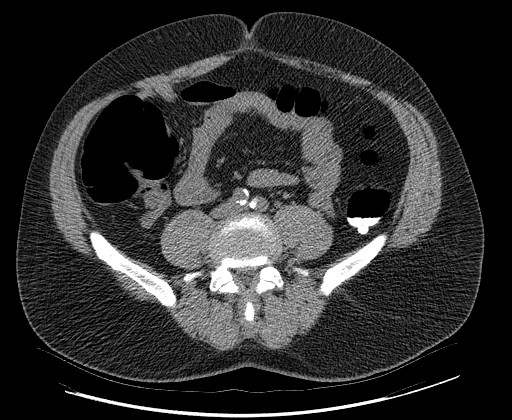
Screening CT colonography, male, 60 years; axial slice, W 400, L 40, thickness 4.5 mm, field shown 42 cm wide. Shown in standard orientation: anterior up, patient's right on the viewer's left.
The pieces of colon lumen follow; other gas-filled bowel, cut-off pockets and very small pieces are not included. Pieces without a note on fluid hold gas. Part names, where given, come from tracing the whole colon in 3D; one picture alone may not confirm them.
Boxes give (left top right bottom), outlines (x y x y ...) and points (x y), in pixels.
Patient supine (lying on the back): fluid settles along the back wall.
Height: about 1 cm below the top of the iliac crests. Colon lumen: 4 pieces.
1. Cecum near the ascending colon, on the patient's right: (83 97 169 201); 4.4 cm wide.
2. Transverse colon, on the patient's left: (278 89 292 109); 1.2 cm wide.
3. Transverse colon, on the patient's left: (296 90 319 113); 1.7 cm wide.
4. Sigmoid-descending junction, on the patient's left: outline (366 190 371 193 380 192 385 195 388 201 384 203 384 209 378 215 377 221 370 225 366 232 361 233 349 220 355 214 353 212 348 212 350 200 353 195); 2.5 cm wide; fluid fills about 30%, contrast-tagged, about 600 HU, up to 16 mm deep, fluid at (349 215 378 233).
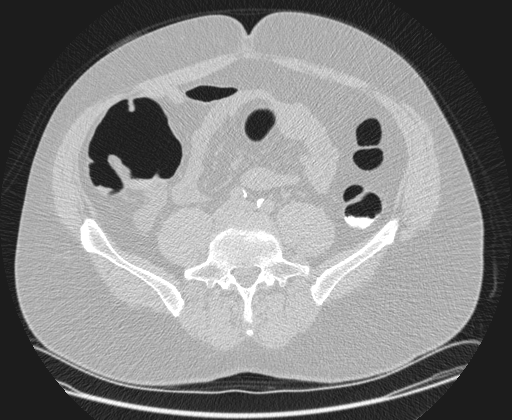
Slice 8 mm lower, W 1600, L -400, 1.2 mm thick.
Colon lumen: 6 pieces.
1. Cecum, on the patient's right: (89 98 181 191); 4.7 cm wide; a little fluid, not tagged, about 60 HU, up to 7 mm deep, fluid at (141 174 164 182).
2. Sigmoid colon, near the midline: (246 110 273 139); 1.8 cm wide.
3. Sigmoid-descending junction, on the patient's left: (344 185 361 200); 0.8 cm wide.
4. Sigmoid-descending junction, on the patient's left: outline (370 193 378 198 380 209 374 213 373 220 368 225 364 227 351 225 345 219 345 217 349 215 348 212 345 212 347 210 346 208 360 202); 2.0 cm wide; fluid fills about 35%, tagged (630 HU), up to 11 mm deep, fluid at (345 214 373 227).
5. Sigmoid-descending junction, on the patient's left: (353 149 381 169); 1.6 cm wide.
6. Sigmoid colon near the descending colon, on the patient's left: (357 119 380 145); 1.9 cm wide.
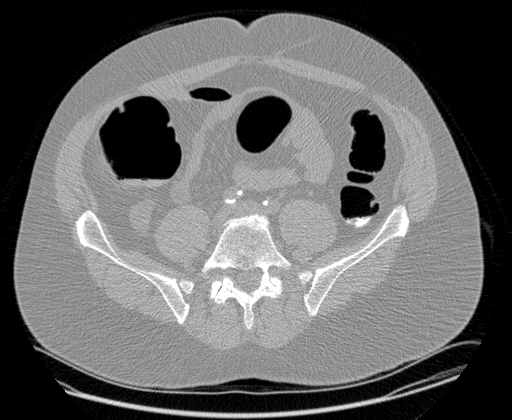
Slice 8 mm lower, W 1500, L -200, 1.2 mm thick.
5 separate pieces of colon lumen.
1. Cecum, on the patient's right: (100 97 180 185); 5.4 cm wide; fluid fills about 5%, untagged (90 HU), up to 7 mm deep, fluid at (124 178 165 185).
2. Sigmoid colon, near the midline: (237 97 290 151); 3.4 cm wide.
3. Sigmoid-descending junction, on the patient's left: (341 186 377 225); 2.3 cm wide; about 20% fluid, contrast-tagged, about 430 HU, up to 10 mm deep, fluid at (345 214 370 225).
4. Sigmoid-descending junction, on the patient's left: (348 172 372 182); 0.8 cm wide.
5. Sigmoid colon near the descending colon, on the patient's left: (350 110 384 171); 2.6 cm wide.